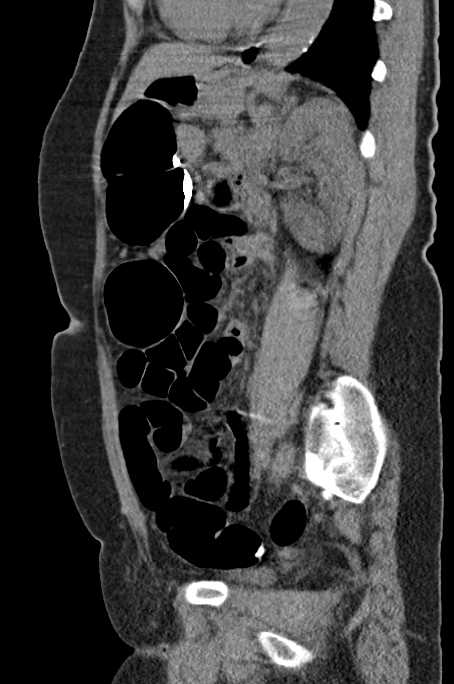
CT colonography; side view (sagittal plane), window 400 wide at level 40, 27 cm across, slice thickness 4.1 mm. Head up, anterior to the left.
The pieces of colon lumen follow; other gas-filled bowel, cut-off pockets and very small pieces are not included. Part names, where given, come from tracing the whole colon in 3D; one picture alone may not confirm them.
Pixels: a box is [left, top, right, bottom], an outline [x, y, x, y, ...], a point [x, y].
Position: supine (face up), as the fluid layers on the posterior side.
The plane lies 4 cm left of the midline. The open lumen of the colon shows in 4 places.
Transverse colon at [103, 102, 191, 242]: 3.7 cm wide, a little fluid, contrast-tagged, about 1520 HU, up to 6 mm deep, fluid at [181, 171, 191, 207]. Transverse colon at [106, 262, 181, 342]: 4.3 cm wide, gas-filled, no fluid. Sigmoid colon at outline [175, 501, 196, 502, 218, 509, 223, 522, 213, 530, 213, 542, 217, 543, 230, 527, 245, 528, 262, 546, 261, 556, 232, 566, 200, 566, 188, 559, 176, 551, 170, 541, 175, 520, 163, 527, 158, 519, 159, 513]: 2.3 cm wide, under 5% fluid, tagged (590 HU), up to 6 mm deep, fluid at [254, 545, 263, 557]. Sigmoid colon at [273, 502, 303, 542]: 1.6 cm wide, filled with gas.